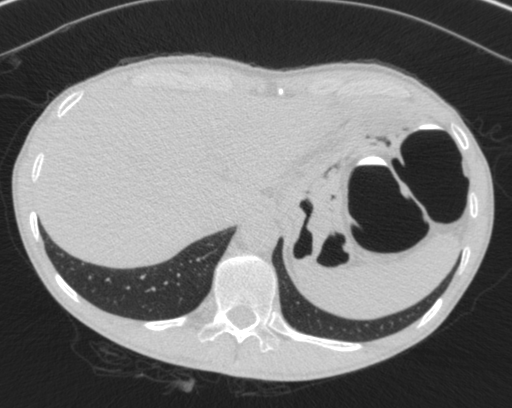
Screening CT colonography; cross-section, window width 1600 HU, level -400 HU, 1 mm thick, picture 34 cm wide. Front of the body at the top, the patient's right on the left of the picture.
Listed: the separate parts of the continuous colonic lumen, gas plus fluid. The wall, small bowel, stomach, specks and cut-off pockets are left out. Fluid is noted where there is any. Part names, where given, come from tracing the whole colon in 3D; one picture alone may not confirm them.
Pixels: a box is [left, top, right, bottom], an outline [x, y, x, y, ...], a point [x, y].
The fluid lies against the front wall of the bowel, so the patient is prone (lying on the front).
The slice lies about 17 cm above the iliac crests. Colon lumen: 2 pieces.
| Part | Side | Place | Width | Content |
| --- | --- | --- | --- | --- |
| splenic flexure | on the patient's left | [349, 157, 427, 251] | 3.8 cm | fluid fills about 5%, tagged (900 HU), up to 7 mm deep, fluid at [357, 157, 386, 167] |
| splenic flexure | on the patient's left | outline [425, 124, 441, 127, 453, 141, 460, 156, 461, 173, 467, 180, 463, 209, 457, 218, 448, 222, 429, 215, 392, 162, 396, 159, 405, 166, 401, 147, 417, 127] | 3.8 cm | 5% of it is fluid, tagged (460 HU), up to 6 mm deep, fluid at [415, 124, 443, 132] |